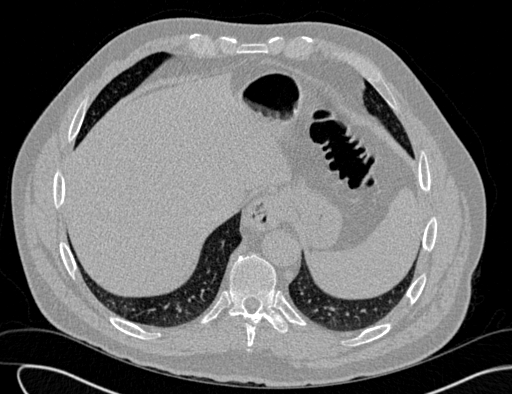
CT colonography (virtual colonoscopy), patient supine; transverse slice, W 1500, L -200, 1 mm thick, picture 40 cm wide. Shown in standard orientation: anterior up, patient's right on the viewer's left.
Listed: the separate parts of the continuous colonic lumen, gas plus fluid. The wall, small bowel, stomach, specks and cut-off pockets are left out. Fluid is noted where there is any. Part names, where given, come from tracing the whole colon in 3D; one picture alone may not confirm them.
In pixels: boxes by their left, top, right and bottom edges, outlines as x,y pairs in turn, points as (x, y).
Height: about 20 cm above the iliac crests. The open lumen of the colon shows in 2 places.
1. Left colic (splenic) flexure, on the patient's left: outline (326,121,334,121,345,129,341,135,349,138,345,141,349,144,356,142,353,150,359,148,364,150,356,156,362,159,361,162,364,165,370,158,373,160,358,186,351,188,348,176,340,178,340,171,337,168,330,168,330,163,335,159,333,156,326,158,326,154,331,152,332,148,323,149,330,140,327,138,321,143,314,141,310,135,313,123); 1.8 cm wide.
2. Transverse colon near the left colic (splenic) flexure, on the patient's left: (l=314, t=111, r=328, b=118); 0.6 cm wide.